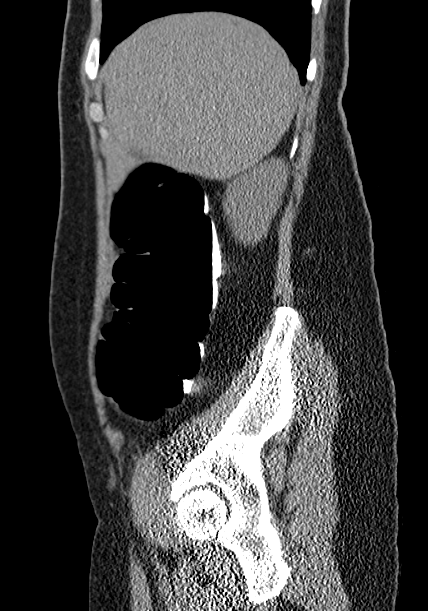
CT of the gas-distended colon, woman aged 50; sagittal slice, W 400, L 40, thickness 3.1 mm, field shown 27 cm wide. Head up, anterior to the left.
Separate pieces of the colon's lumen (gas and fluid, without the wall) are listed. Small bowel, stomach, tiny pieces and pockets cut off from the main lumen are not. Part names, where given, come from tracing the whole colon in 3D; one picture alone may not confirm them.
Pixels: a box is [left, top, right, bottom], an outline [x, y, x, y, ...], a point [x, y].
Position: supine (face up), as the fluid layers on the posterior side.
The plane lies 8 cm right of the midline. The open lumen of the colon shows in one place.
Ascending colon at [98, 167, 220, 416]: 5.2 cm wide, a little fluid, tagged bright, near 660 HU, up to 7 mm deep, fluid at [210, 222, 220, 309] and [181, 380, 189, 392].